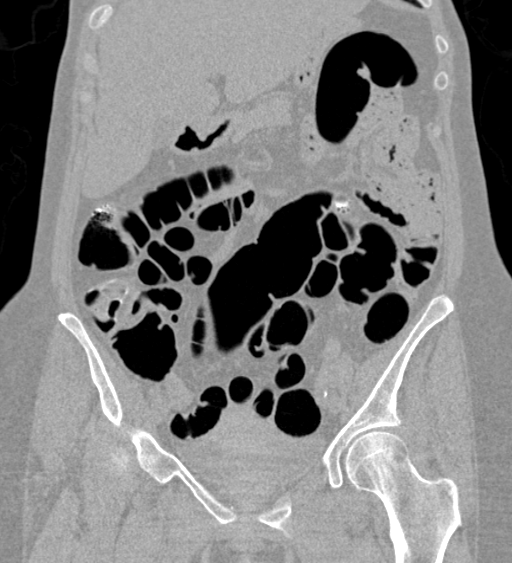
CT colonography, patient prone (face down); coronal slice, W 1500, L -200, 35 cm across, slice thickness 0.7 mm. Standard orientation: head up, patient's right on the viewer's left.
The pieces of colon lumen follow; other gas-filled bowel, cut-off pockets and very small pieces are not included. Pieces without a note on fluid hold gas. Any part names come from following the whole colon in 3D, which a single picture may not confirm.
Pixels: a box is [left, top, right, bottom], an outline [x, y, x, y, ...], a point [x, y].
12 separate pieces of colon lumen.
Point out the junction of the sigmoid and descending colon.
On the patient's left, [365, 293, 407, 342], 2.4 cm wide.
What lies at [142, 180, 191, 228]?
Transverse colon, 1.9 cm wide.
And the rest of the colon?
Transverse colon, on the patient's right, [79, 221, 127, 269], 2.4 cm wide.
Cecum, on the patient's right, outline [153, 312, 159, 318, 156, 328, 161, 330, 167, 325, 172, 331, 176, 354, 171, 366, 159, 380, 135, 373, 113, 346, 118, 340, 115, 336, 119, 331, 134, 328], 3.3 cm wide.
Transverse colon, on the patient's right, outline [129, 213, 135, 214, 148, 231, 148, 238, 141, 246, 137, 243, 133, 235, 124, 226, 124, 221, 130, 217], 1.1 cm wide.
Transverse colon, on the patient's right, [189, 174, 206, 195], 1.1 cm wide.
Transverse colon, on the patient's right, [208, 168, 229, 187], 0.8 cm wide.
Sigmoid colon, near the midline, outline [321, 193, 330, 196, 327, 207, 319, 205, 321, 213, 315, 220, 321, 246, 311, 257, 303, 282, 290, 295, 275, 297, 268, 292, 270, 307, 249, 326, 241, 341, 227, 349, 220, 347, 208, 294, 217, 274, 242, 247, 258, 243, 264, 225, 282, 207, 305, 195], 4.0 cm wide.
Sigmoid colon, near the midline, [267, 302, 306, 344], 2.3 cm wide.
Sigmoid colon, near the midline, [275, 389, 319, 435], 2.8 cm wide.
Transverse colon near the splenic flexure, on the patient's left, outline [361, 32, 386, 35, 396, 41, 411, 59, 416, 75, 409, 84, 402, 84, 401, 76, 393, 85, 384, 87, 373, 81, 369, 67, 362, 61, 355, 72, 368, 83, 367, 100, 355, 112, 356, 120, 347, 133, 340, 140, 331, 141, 320, 133, 317, 122, 321, 72, 332, 48], 3.2 cm wide.
Sigmoid colon, on the patient's left, outline [367, 225, 379, 226, 389, 235, 395, 250, 394, 260, 389, 264, 393, 272, 380, 289, 371, 291, 363, 286, 359, 290, 366, 299, 358, 303, 346, 299, 340, 291, 340, 285, 344, 283, 340, 265, 346, 255, 355, 252, 364, 255, 367, 252, 358, 246, 363, 239, 362, 228], 2.3 cm wide.